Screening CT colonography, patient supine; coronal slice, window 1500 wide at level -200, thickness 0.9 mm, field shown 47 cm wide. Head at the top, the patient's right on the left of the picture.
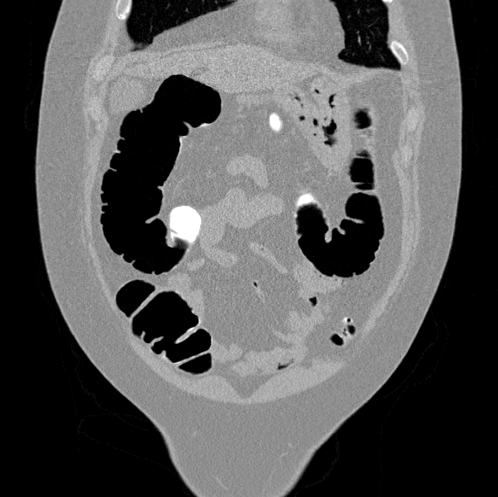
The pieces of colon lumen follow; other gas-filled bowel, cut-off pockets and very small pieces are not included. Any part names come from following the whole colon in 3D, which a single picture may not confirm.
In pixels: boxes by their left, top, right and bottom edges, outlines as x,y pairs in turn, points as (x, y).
9 separate pieces of colon lumen.
1. Loop of colon, on the patient's right: outline (173,75,216,91,220,109,210,122,193,126,182,121,187,132,178,136,172,167,162,184,156,186,161,191,158,212,144,223,159,219,165,227,165,244,173,249,176,244,170,216,174,208,193,208,199,213,201,224,174,265,167,271,150,273,136,268,134,259,127,261,107,241,101,223,105,212,102,207,108,205,102,201,102,185,109,169,117,171,110,165,113,155,121,152,118,142,125,139,120,134,124,119,132,111,142,113,164,80); 5.1 cm wide; 10% of it is fluid, tagged (870 HU), fluid at (l=170, t=206, r=201, b=248).
2. Loop of colon, on the patient's right: outline (136,280,150,284,153,286,153,290,128,316,118,306,116,298,120,289,126,284); 2.2 cm wide; gas only.
3. Loop of colon, on the patient's right: outline (163,292,176,294,197,318,197,323,173,342,183,342,201,329,210,337,206,349,172,361,165,349,156,353,152,348,163,335,147,342,144,340,146,332,143,329,139,335,134,333,134,317); 4.0 cm wide; gas, with bright residue at its wall.
4. Loop of colon, on the patient's right: outline (204,354,209,354,210,356,210,365,206,370,203,370,201,372,194,372,185,370,179,366,190,360,194,360); 1.4 cm wide; gas-filled, no fluid.
5. Loop of colon, near the midline: (l=270, t=114, r=279, b=129); 0.9 cm wide; fluid-filled, almost no gas, contrast-tagged, about 780 HU.
6. Loop of colon, on the patient's left: outline (302,190,315,197,314,203,327,227,323,235,325,243,332,240,335,228,342,235,346,233,340,226,343,219,356,224,365,222,347,215,346,204,353,194,375,197,383,230,366,269,357,274,353,271,347,277,327,275,307,257,298,241,303,235,298,232,297,219,301,207,297,201); 3.6 cm wide; gas-filled; some tagged residue lies along the wall.
7. Loop of colon, on the patient's left: (l=332, t=335, r=341, b=344); 0.6 cm wide; gas-filled, no fluid.
8. Loop of colon, on the patient's left: (l=351, t=158, r=372, b=189); 2.0 cm wide; gas only.
9. Loop of colon, on the patient's left: (l=356, t=112, r=369, b=127); 1.0 cm wide; no fluid.